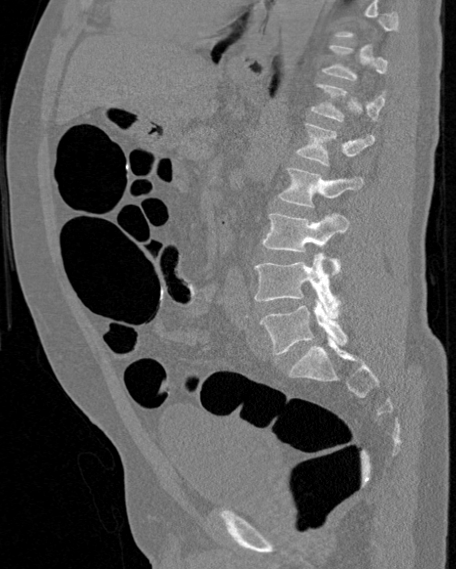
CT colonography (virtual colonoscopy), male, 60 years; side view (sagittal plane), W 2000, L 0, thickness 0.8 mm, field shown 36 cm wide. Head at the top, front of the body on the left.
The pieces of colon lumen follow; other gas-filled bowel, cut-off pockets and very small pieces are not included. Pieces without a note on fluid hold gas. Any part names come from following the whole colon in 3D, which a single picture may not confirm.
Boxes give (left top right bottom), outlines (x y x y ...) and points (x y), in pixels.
Position: supine (face up), as the fluid layers on the posterior side.
The plane lies 1 cm left of the midline. Colon lumen: 7 pieces.
1. Loop of colon: (55 125 126 213); 5.4 cm wide.
2. Loop of colon: (60 216 163 323); 6.0 cm wide; a little fluid, tagged bright, near 560 HU, up to 4 mm deep, fluid at (159 290 163 302).
3. Loop of colon: (103 323 136 352); 2.1 cm wide.
4. Loop of colon: (124 359 166 407); 2.8 cm wide.
5. Loop of colon: (187 379 197 390); 0.7 cm wide.
6. Loop of colon: outline (219 371 238 374 276 390 284 395 285 404 300 399 326 409 347 427 349 440 305 451 281 440 274 432 277 414 260 427 241 417 242 401 228 413 212 412 202 404 201 391 208 378); 3.7 cm wide.
7. Rectum: outline (351 445 365 450 369 456 371 468 365 486 341 499 320 525 300 530 299 510 290 483 294 468); 4.1 cm wide; fluid fills about 10%, tagged (480 HU), up to 11 mm deep, fluid at (358 450 371 488).